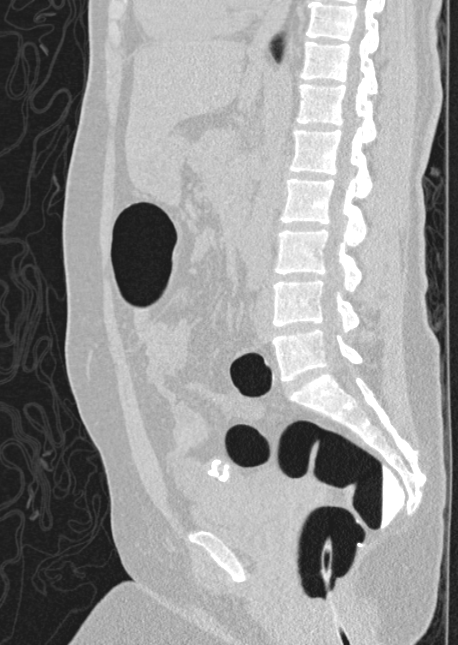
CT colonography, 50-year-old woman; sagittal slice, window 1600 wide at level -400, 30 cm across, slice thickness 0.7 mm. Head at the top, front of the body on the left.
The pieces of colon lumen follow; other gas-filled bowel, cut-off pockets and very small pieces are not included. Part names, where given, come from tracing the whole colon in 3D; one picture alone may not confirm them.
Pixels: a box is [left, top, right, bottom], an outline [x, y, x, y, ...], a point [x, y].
Position: supine (face up), as the fluid layers on the back side.
The plane lies in the midline. 5 separate pieces of colon lumen.
| Part | Place | Width | Content |
| --- | --- | --- | --- |
| transverse colon | [111, 203, 176, 305] | 4.1 cm | gas only |
| sigmoid colon | [226, 425, 268, 466] | 2.4 cm | filled with gas |
| sigmoid colon | [231, 353, 270, 395] | 2.4 cm | filled with gas |
| sigmoid colon near the rectum | outline [297, 422, 314, 424, 354, 444, 403, 486, 403, 506, 387, 524, 371, 527, 362, 518, 353, 503, 355, 481, 338, 487, 316, 476, 319, 439, 311, 444, 301, 476, 289, 476, 282, 469, 281, 437, 288, 426] | 3.2 cm | 15% of it is fluid, tagged bright, near 890 HU, up to 18 mm deep, fluid at [379, 465, 405, 527] |
| rectum | outline [323, 507, 347, 510, 363, 532, 362, 541, 355, 543, 347, 570, 334, 578, 331, 588, 333, 542, 329, 535, 325, 538, 320, 550, 318, 571, 324, 586, 324, 597, 308, 594, 302, 583, 299, 565, 303, 528, 309, 516] | 2.0 cm | gas-filled; some tagged residue lies along the wall |